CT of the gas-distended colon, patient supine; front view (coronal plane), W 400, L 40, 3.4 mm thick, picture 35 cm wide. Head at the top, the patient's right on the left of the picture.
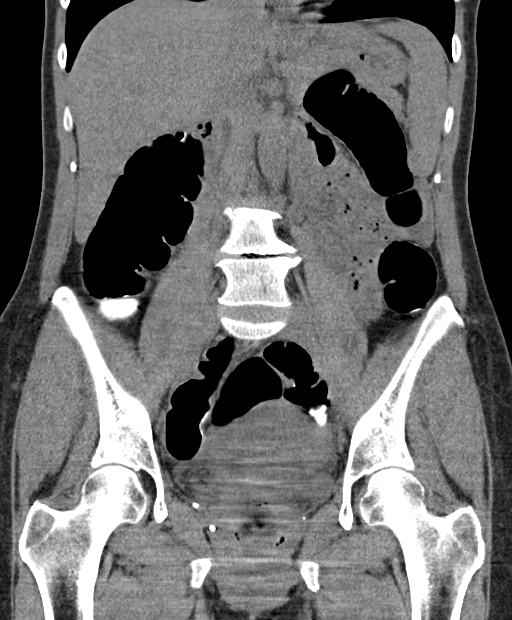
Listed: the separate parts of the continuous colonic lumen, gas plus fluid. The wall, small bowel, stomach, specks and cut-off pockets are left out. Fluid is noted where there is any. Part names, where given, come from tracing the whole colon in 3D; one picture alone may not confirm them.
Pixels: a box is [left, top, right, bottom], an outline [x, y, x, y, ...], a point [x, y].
8 separate pieces of colon lumen.
Ascending colon, on the patient's right, at outline [165, 136, 183, 149, 198, 153, 198, 190, 193, 198, 183, 192, 178, 194, 182, 203, 191, 208, 190, 220, 174, 243, 164, 234, 159, 235, 168, 250, 160, 267, 148, 268, 140, 261, 132, 269, 140, 280, 135, 293, 95, 295, 86, 283, 89, 271, 85, 267, 85, 252, 90, 236, 129, 160, 142, 149, 155, 150, 156, 140]: 4.7 cm wide. Ascending colon near the cecum, on the patient's right, at [100, 299, 135, 317]: 1.3 cm wide, fluid-filled, almost no gas, tagged bright, near 590 HU. Sigmoid colon, on the patient's right, at outline [221, 347, 228, 351, 227, 357, 214, 377, 205, 400, 205, 410, 197, 422, 200, 436, 198, 445, 191, 455, 180, 458, 170, 451, 167, 440, 168, 414, 175, 407, 172, 399, 178, 388, 189, 381, 208, 380, 208, 374, 200, 365, 211, 364, 213, 360, 208, 356, 209, 351, 219, 350]: 2.2 cm wide, gas, with bright residue at its wall. Sigmoid colon, near the midline, at outline [252, 359, 262, 361, 277, 377, 278, 396, 260, 399, 242, 412, 229, 414, 222, 420, 216, 419, 216, 409, 221, 403, 222, 393, 228, 380, 239, 366]: 2.7 cm wide. Sigmoid colon, on the patient's left, at outline [275, 343, 280, 343, 282, 350, 287, 349, 289, 344, 296, 345, 307, 354, 311, 372, 316, 376, 316, 379, 308, 385, 308, 389, 314, 390, 323, 384, 325, 386, 323, 400, 310, 401, 306, 406, 302, 403, 296, 403, 286, 396, 286, 393, 297, 385, 297, 376, 293, 371, 286, 375, 280, 367, 265, 356, 265, 350]: 1.7 cm wide. Descending colon, on the patient's left, at outline [339, 73, 350, 78, 339, 78, 343, 87, 339, 91, 341, 97, 355, 85, 357, 94, 364, 90, 391, 113, 402, 136, 404, 164, 410, 175, 410, 183, 404, 189, 386, 194, 377, 191, 351, 147, 305, 107, 305, 97, 312, 85]: 3.6 cm wide. Descending colon near the sigmoid colon, on the patient's left, at [380, 243, 434, 310]: 2.6 cm wide. Descending colon, on the patient's left, at [388, 193, 419, 224]: 1.9 cm wide.